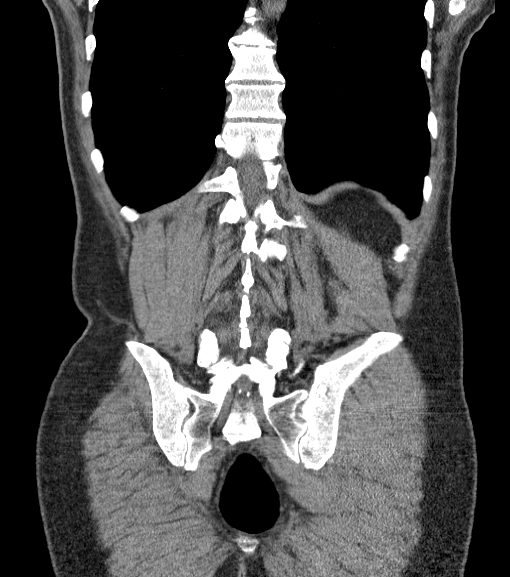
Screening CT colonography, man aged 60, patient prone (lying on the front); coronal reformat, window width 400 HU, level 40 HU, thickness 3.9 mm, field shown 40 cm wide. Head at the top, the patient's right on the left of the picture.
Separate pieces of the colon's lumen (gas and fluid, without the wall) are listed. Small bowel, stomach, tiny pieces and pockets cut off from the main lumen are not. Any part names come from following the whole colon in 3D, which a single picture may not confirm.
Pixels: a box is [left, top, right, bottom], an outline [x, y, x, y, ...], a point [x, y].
The open lumen of the colon shows in one place.
Rectum, near the midline, at [222, 458, 276, 530]: 4.1 cm wide, no fluid.